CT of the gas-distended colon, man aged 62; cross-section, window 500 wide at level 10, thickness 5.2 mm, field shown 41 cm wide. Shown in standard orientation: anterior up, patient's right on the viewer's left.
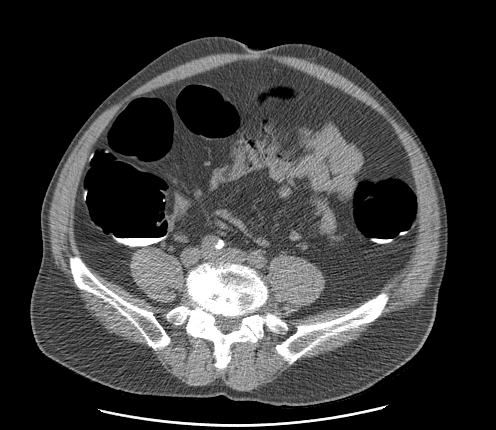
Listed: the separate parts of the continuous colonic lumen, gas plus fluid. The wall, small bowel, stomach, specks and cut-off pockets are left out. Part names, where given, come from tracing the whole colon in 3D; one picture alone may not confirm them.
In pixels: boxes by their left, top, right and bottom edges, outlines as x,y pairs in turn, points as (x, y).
Position: supine, as the fluid layers on the posterior side.
Height: about 2 cm below the iliac crests. 7 separate pieces of colon lumen.
1. Cecum, on the patient's right: (l=86, t=162, r=166, b=245); 5.3 cm wide; about 5% fluid, tagged bright, near 1150 HU, up to 8 mm deep, fluid at (l=116, t=236, r=163, b=245).
2. Cecum, on the patient's right: (l=92, t=153, r=113, b=163); 0.8 cm wide; gas-filled, no fluid.
3. Sigmoid colon, on the patient's right: (l=110, t=99, r=171, b=159); 4.4 cm wide; filled with gas.
4. Sigmoid colon, on the patient's right: (l=177, t=86, r=219, b=136); 3.3 cm wide; gas only.
5. Sigmoid colon, near the midline: outline (229,107,234,111,237,118,237,122,235,128,231,132,223,135,220,134,219,131); 1.1 cm wide; gas only.
6. Sigmoid-descending junction, on the patient's left: (l=356, t=181, r=414, b=237); 3.3 cm wide; gas-filled; some tagged residue lies along the wall.
7. Sigmoid-descending junction, on the patient's left: (l=357, t=188, r=368, b=200); 0.5 cm wide; gas only.